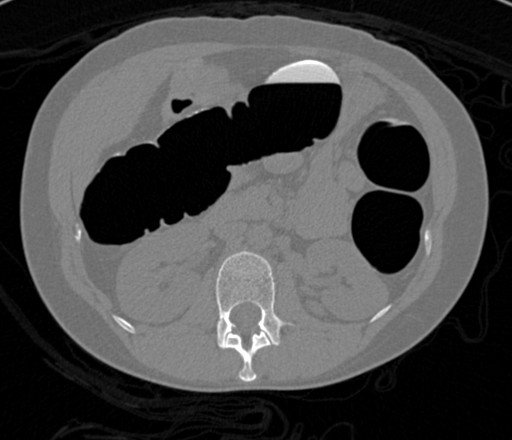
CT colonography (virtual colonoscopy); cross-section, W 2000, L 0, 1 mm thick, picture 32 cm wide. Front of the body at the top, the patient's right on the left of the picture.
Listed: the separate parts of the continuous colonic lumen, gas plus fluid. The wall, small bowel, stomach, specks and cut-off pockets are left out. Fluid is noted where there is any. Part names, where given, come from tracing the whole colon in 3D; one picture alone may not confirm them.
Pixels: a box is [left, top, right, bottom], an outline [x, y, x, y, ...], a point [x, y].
Position: prone, as the fluid layers on the anterior side.
Height: about 8 cm above the top of the iliac crests. Colon lumen: 3 pieces.
1. Transverse colon running into the hepatic flexure, across the midline: outline [298, 61, 326, 64, 339, 82, 338, 115, 326, 136, 313, 137, 310, 145, 299, 150, 276, 151, 227, 164, 225, 169, 230, 176, 224, 191, 197, 214, 184, 211, 173, 223, 161, 217, 155, 229, 145, 227, 140, 236, 124, 243, 101, 243, 91, 238, 80, 214, 82, 203, 88, 186, 108, 160, 123, 157, 131, 148, 143, 144, 159, 148, 158, 139, 168, 129, 201, 112, 219, 107, 231, 119, 237, 103, 250, 106, 252, 89, 262, 86, 279, 68]; 4.8 cm wide; about 5% fluid, tagged (570 HU), up to 15 mm deep, fluid at [263, 61, 339, 85].
2. Descending colon, on the patient's left: [352, 191, 422, 272]; 4.2 cm wide.
3. Transverse colon near the left colic (splenic) flexure, on the patient's left: [358, 119, 428, 190]; 4.0 cm wide; a trace of fluid.